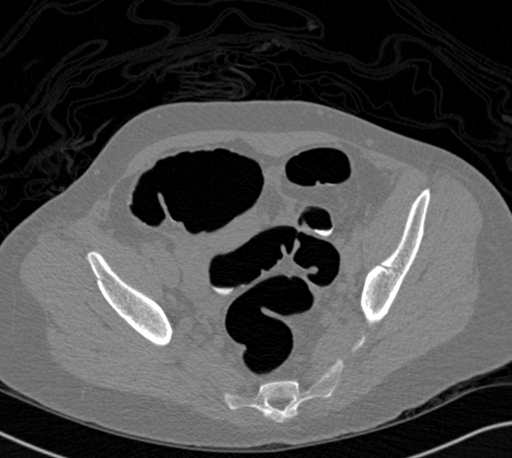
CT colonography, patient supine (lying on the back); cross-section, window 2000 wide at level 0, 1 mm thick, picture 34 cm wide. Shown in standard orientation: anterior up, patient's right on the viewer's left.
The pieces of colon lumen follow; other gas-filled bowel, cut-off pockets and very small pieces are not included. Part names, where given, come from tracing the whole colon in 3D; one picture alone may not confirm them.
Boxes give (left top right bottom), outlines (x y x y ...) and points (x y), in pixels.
Height: about 9 cm below the top of the iliac crests. Colon lumen: 5 pieces.
1. Cecum, on the patient's right: (131 149 262 232); 5.1 cm wide; filled with gas.
2. Sigmoid colon, across the midline: outline (277 227 292 227 297 233 329 243 339 259 332 280 318 284 308 277 315 275 319 268 313 264 304 267 294 260 301 246 295 237 289 252 281 243 281 257 268 269 261 268 249 282 233 285 226 294 215 291 210 278 212 260); 2.2 cm wide; under 5% fluid, tagged (600 HU), up to 7 mm deep, fluid at (212 284 233 294).
3. Sigmoid colon near the rectum, near the midline: outline (278 276 301 279 312 301 307 309 288 314 263 305 259 307 262 314 289 329 292 341 290 351 278 365 256 372 245 362 247 346 228 332 226 317 237 298 257 284); 3.0 cm wide; gas-filled, no fluid.
4. Sigmoid colon, on the patient's left: (286 148 349 185); 2.2 cm wide; gas only.
5. Sigmoid colon, on the patient's left: outline (311 208 324 210 328 214 331 225 331 231 329 234 323 235 317 233 315 231 315 228 311 227 303 218 299 223 299 219 304 213 308 212); 1.4 cm wide; about 15% fluid, contrast-tagged, about 940 HU, up to 5 mm deep, fluid at (315 228 331 235).
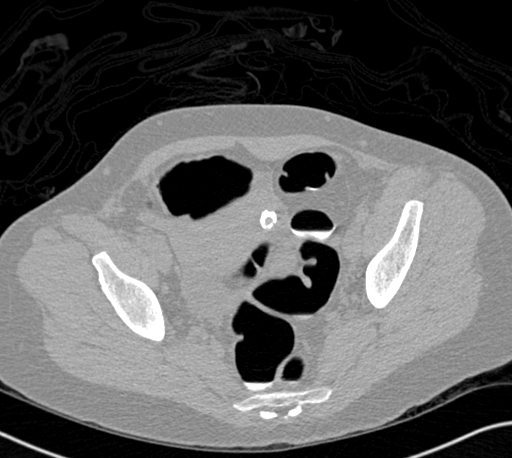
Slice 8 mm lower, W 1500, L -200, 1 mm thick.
8 separate pieces of colon lumen.
1. Cecum, on the patient's right: (160 156 251 218); 3.5 cm wide; gas-filled, no fluid.
2. Rectosigmoid region, near the midline: (233 302 293 389); 3.2 cm wide; fluid fills about 5%, tagged bright, near 690 HU, up to 7 mm deep, fluid at (243 380 271 389).
3. Sigmoid colon, near the midline: (244 261 255 275); 0.7 cm wide; gas-filled, no fluid.
4. Sigmoid colon, near the midline: (252 246 266 265); 0.7 cm wide; gas-filled, no fluid.
5. Sigmoid colon, on the patient's left: outline (307 242 327 246 337 256 338 271 326 301 312 312 288 313 257 299 253 294 257 288 271 280 283 280 290 276 299 278 307 289 311 288 312 280 303 269 315 266 318 261 313 255 308 258 302 256 301 248); 2.2 cm wide; gas only.
6. Sigmoid colon, on the patient's left: (280 153 334 191); 2.1 cm wide; gas-filled, no fluid.
7. Rectum, near the midline: (283 359 301 379); 1.1 cm wide; gas-filled, no fluid.
8. Sigmoid colon, on the patient's left: (292 211 332 238); 1.6 cm wide; about 30% fluid, tagged (630 HU), up to 8 mm deep, fluid at (292 227 330 238).
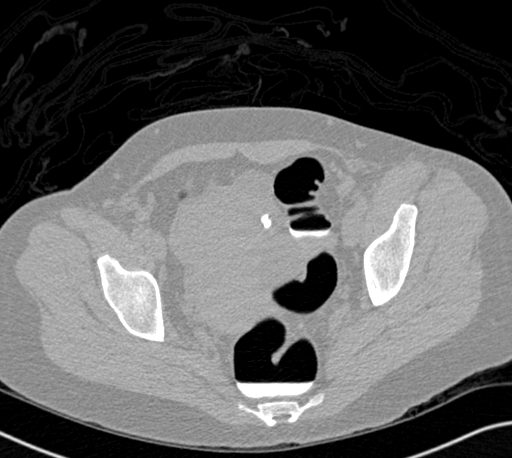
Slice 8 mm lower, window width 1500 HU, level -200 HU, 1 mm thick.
Colon lumen: 4 pieces.
1. Rectum near the sigmoid colon, near the midline: (234 320 316 397); 2.7 cm wide; about 20% fluid, tagged (870 HU), up to 12 mm deep, fluid at (237 380 312 397).
2. Sigmoid colon, on the patient's left: (274 158 323 203); 2.3 cm wide; filled with gas.
3. Sigmoid colon, on the patient's left: outline (323 253 332 258 336 269 335 285 326 299 310 311 296 311 280 304 274 297 274 293 293 281 303 283 307 277 309 262); 2.0 cm wide; filled with gas.
4. Sigmoid colon, on the patient's left: (290 215 329 236); 1.3 cm wide; about 45% fluid, contrast-tagged, about 600 HU, up to 7 mm deep, fluid at (290 227 328 236).